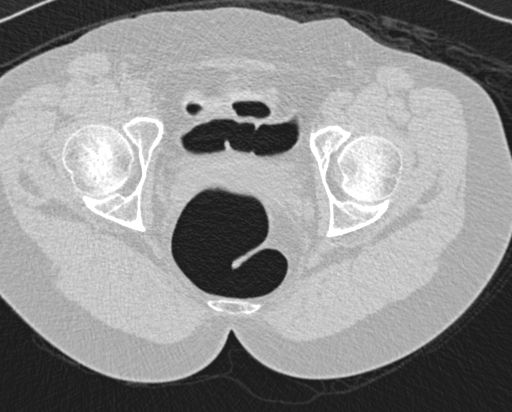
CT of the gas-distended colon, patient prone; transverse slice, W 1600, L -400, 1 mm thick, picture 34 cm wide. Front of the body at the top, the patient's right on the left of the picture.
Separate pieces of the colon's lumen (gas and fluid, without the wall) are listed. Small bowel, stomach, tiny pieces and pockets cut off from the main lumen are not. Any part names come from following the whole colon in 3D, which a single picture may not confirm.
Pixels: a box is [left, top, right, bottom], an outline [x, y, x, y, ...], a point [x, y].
Height: about 14 cm below the top of the iliac crests. One piece of colon lumen.
1. Rectum near the sigmoid colon, near the midline: [172, 191, 286, 297]; 4.8 cm wide; filled with gas.